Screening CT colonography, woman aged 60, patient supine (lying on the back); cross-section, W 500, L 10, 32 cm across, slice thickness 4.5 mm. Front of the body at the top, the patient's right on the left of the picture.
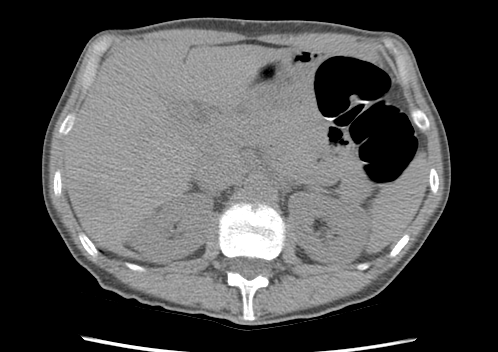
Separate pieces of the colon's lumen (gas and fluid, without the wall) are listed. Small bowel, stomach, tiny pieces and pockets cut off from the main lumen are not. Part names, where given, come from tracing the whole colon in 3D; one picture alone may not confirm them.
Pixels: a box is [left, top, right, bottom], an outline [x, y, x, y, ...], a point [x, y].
The slice lies about 10 cm above the iliac crests. Colon lumen: 3 pieces.
1. Left colic (splenic) flexure running into the transverse colon, on the patient's left: outline [337, 57, 341, 58, 342, 63, 356, 60, 374, 66, 388, 77, 389, 84, 379, 95, 372, 98, 364, 97, 356, 91, 347, 94, 344, 97, 348, 105, 336, 114, 327, 116, 319, 107, 316, 78, 322, 65]; 2.5 cm wide; no fluid.
2. Left colic (splenic) flexure, on the patient's left: [336, 106, 361, 124]; 0.6 cm wide; filled with gas.
3. Descending colon running into the left colic (splenic) flexure, on the patient's left: [351, 104, 416, 179]; 2.7 cm wide; gas only.